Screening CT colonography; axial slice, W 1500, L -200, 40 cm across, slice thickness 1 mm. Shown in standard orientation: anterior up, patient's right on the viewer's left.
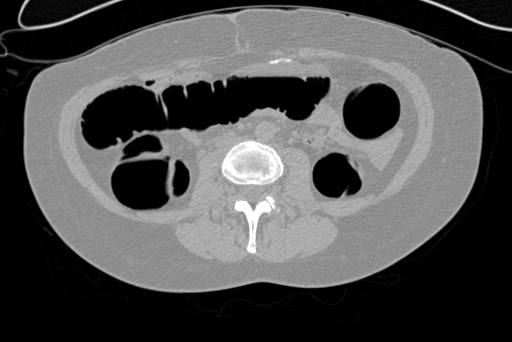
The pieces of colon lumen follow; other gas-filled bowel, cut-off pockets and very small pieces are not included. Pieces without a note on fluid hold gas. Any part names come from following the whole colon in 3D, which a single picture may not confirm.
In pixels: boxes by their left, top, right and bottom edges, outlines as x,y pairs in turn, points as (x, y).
The fluid lies against the anterior wall of the bowel, so the patient is prone (face down).
Height: about 3 cm above the top of the iliac crests. The open lumen of the colon shows in 6 places.
1. Transverse colon near the right colic (hepatic) flexure, across the midline: outline (286,58,316,64,324,74,321,78,328,78,327,91,302,119,289,117,287,110,281,111,278,106,265,106,256,107,234,122,217,122,203,129,133,129,126,140,116,136,114,144,101,148,91,145,83,134,84,111,106,92,125,86,152,92,157,103,159,98,167,120,168,107,162,94,169,87,181,86,187,99,187,86,202,81,209,84,213,93,214,83,228,74,257,62); 3.9 cm wide; fluid fills about 15%, not tagged, about 10 HU, fluid at outline (286,58,291,61,296,59,303,64,316,64,321,67,324,75,318,78,306,76,302,79,293,76,250,78,247,76,245,78,234,76,234,79,227,79,225,87,219,80,228,74,257,62).
2. Ascending colon, on the patient's right: (l=112, t=160, r=167, b=208); 3.7 cm wide.
3. Ascending colon, on the patient's right: outline (146,135,153,136,156,138,160,145,160,149,157,151,143,150,136,155,123,158,126,154,124,151,125,147,135,139); 1.2 cm wide.
4. Ascending colon near the right colic (hepatic) flexure, on the patient's right: (l=173, t=161, r=188, b=195); 1.2 cm wide.
5. Descending colon, on the patient's left: (l=313, t=153, r=360, b=196); 3.0 cm wide.
6. Transverse colon, on the patient's left: (l=343, t=84, r=399, b=138); 3.6 cm wide.